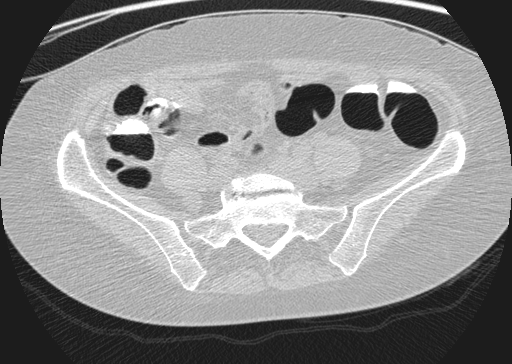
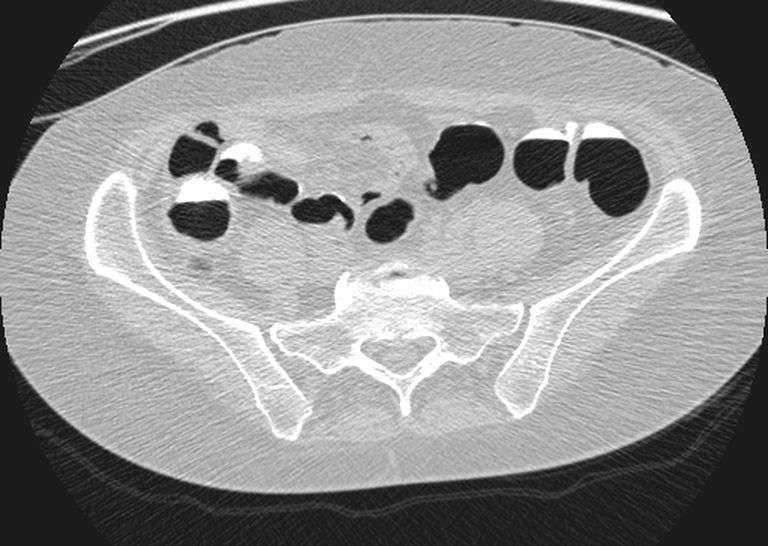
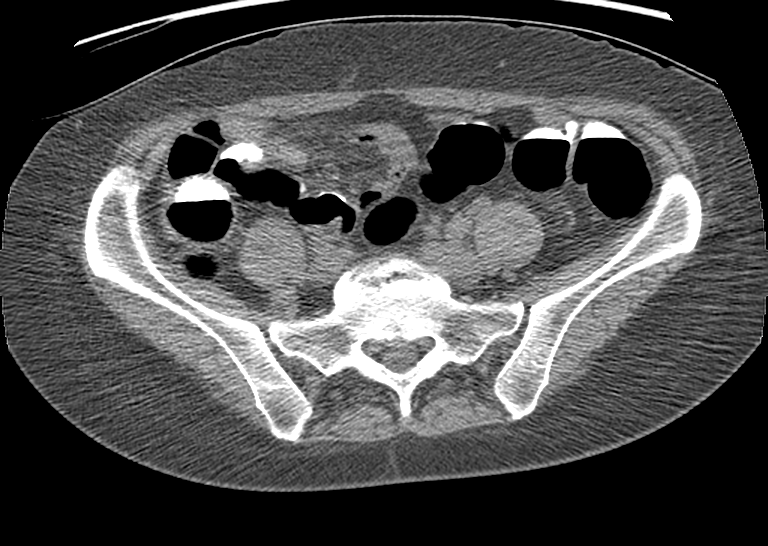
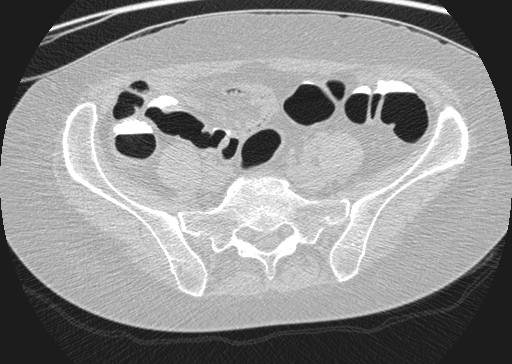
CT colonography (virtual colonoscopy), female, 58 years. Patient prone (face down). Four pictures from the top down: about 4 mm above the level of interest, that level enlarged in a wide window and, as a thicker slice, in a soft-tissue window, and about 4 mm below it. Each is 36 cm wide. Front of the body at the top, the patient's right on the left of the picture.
Level: about 3 cm below the iliac crests.
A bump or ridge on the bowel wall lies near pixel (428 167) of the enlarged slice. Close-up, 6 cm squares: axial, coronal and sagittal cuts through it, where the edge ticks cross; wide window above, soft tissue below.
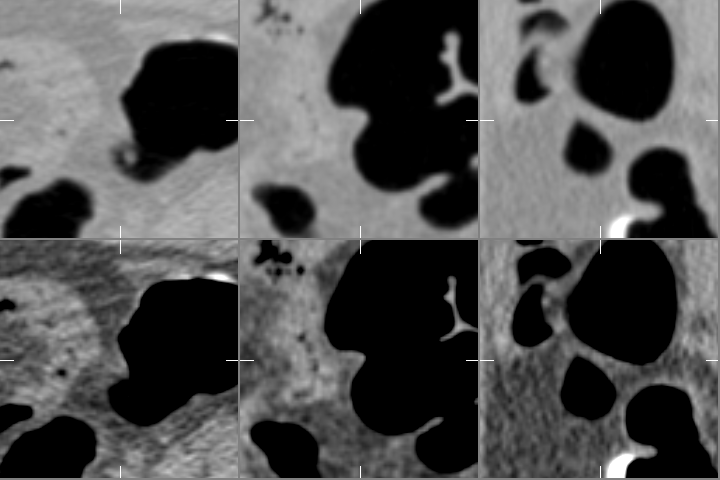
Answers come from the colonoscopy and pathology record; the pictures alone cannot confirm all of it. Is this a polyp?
No polyp was recorded on CT colonography or optical colonoscopy, so a look-alike is likely.